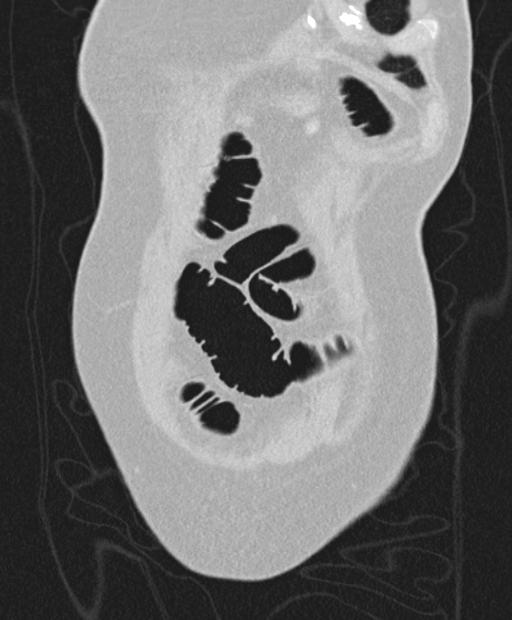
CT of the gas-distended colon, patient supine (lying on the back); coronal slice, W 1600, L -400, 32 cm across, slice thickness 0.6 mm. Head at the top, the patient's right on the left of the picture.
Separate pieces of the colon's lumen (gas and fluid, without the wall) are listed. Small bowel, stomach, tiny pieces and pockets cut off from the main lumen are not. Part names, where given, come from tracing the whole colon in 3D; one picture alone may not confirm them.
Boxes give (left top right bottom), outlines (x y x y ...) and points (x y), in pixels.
Colon lumen: 6 pieces.
1. Transverse colon, across the midline: outline (191 263 199 266 197 273 207 270 208 287 217 278 235 287 245 298 242 304 248 304 268 325 272 332 270 340 276 338 279 342 270 356 272 361 282 351 282 359 290 365 290 352 299 342 317 357 315 367 271 396 245 394 238 390 237 383 227 385 212 363 218 356 208 355 202 347 205 339 198 342 189 331 190 325 176 314 178 283); 3.6 cm wide; no fluid.
2. Cecum, on the patient's right: (183 383 202 400); 0.8 cm wide; no fluid.
3. Cecum, near the midline: outline (215 398 218 399 213 402 211 405 212 406 221 404 222 402 229 402 238 414 237 423 230 432 223 432 219 429 208 427 201 419 204 411 198 411); 1.7 cm wide; gas only.
4. Transverse colon running into the hepatic flexure, near the midline: outline (221 159 254 159 260 177 255 185 242 183 252 190 249 198 235 197 249 206 246 222 229 230 210 218 209 221 223 231 218 237 210 237 199 225 206 219 206 197 219 178 216 172); 2.0 cm wide; filled with gas.
5. Hepatic flexure, near the midline: (223 133 250 155); 1.1 cm wide; no fluid.
6. Transverse colon near the left colic (splenic) flexure, on the patient's left: outline (350 78 356 79 372 91 388 114 390 126 385 132 368 135 364 130 369 125 368 121 354 125 354 119 350 115 354 114 356 110 348 109 348 104 344 101 349 94 343 91 345 79); 1.6 cm wide; gas-filled, no fluid.